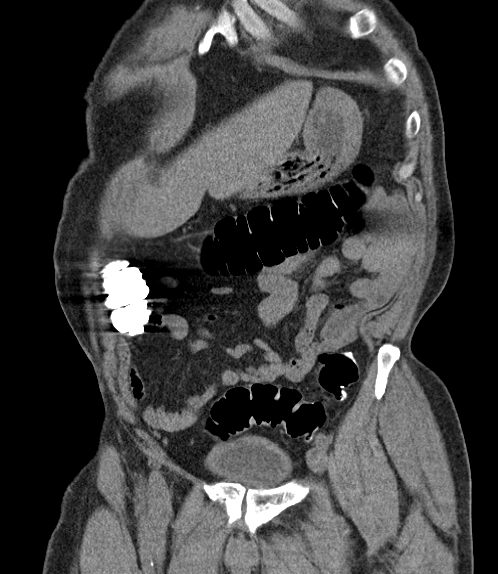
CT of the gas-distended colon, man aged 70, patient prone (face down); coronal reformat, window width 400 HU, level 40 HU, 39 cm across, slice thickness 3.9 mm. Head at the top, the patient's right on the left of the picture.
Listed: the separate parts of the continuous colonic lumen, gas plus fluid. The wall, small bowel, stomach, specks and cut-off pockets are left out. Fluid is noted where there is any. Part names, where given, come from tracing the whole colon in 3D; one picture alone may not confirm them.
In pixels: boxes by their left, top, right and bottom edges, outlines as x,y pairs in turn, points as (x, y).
Colon lumen: 5 pieces.
Cecum, on the patient's right, at (l=105, t=262, r=149, b=334): 2.8 cm wide, filled with fluid, tagged bright, near 2920 HU. Transverse colon, across the midline, at outline (335,186,353,212,339,215,335,235,325,243,319,235,311,247,305,235,306,249,295,245,286,255,280,247,283,259,272,264,255,250,260,267,249,271,245,265,232,271,226,259,224,272,208,265,207,247,221,241,215,232,220,222,232,219,237,228,243,217,252,236,252,211,266,209,273,224,273,207,291,201,300,217,301,206,308,208,303,198,311,193,326,192,339,211,331,192): 2.6 cm wide. Sigmoid colon, near the midline, at outline (254,385,275,388,272,396,275,403,282,398,282,389,296,392,299,399,290,407,288,416,293,416,302,405,312,407,318,404,323,411,322,422,317,420,310,431,294,436,288,431,288,421,283,417,272,425,270,417,258,423,252,413,247,417,246,426,232,432,224,429,225,434,222,436,210,426,211,423,215,428,221,427,221,423,212,415,215,405,222,399,226,401,227,393,237,388,247,391,251,402): 2.4 cm wide. Junction of the sigmoid and descending colon, on the patient's left, at outline (323,355,336,356,341,360,351,362,355,367,356,379,342,383,336,388,336,390,341,394,340,397,337,397,322,383,321,374,328,365,326,361,321,359): 1.9 cm wide, gas-filled; some tagged residue lies along the wall. Transverse colon, on the patient's left, at (l=356, t=169, r=368, b=181): 0.8 cm wide.